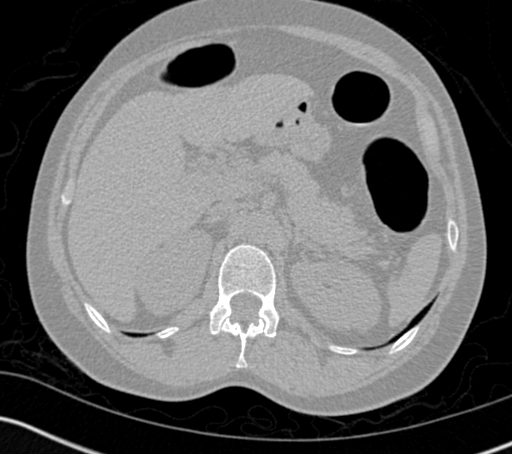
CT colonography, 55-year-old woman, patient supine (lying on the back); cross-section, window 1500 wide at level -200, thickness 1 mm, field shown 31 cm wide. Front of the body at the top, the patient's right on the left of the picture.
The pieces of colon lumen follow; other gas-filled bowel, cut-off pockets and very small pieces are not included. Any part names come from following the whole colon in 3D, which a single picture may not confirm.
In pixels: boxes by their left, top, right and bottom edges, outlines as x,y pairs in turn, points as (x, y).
The slice lies about 10 cm above the iliac crests. Colon lumen: 3 pieces.
1. Transverse colon, on the patient's right: (l=164, t=44, r=234, b=86); 2.3 cm wide; gas only.
2. Splenic flexure running into the transverse colon, on the patient's left: (l=333, t=72, r=388, b=121); 3.0 cm wide; filled with gas.
3. Descending colon running into the splenic flexure, on the patient's left: (l=363, t=138, r=427, b=231); 3.5 cm wide; filled with gas.
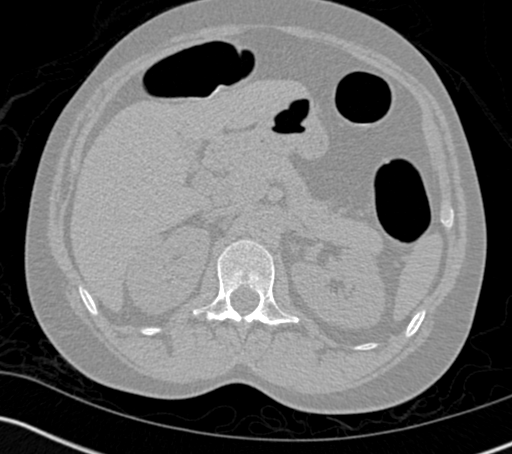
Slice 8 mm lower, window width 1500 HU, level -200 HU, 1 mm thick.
The open lumen of the colon shows in 3 places.
1. Transverse colon, on the patient's right: (l=144, t=42, r=253, b=96); 3.0 cm wide; filled with gas.
2. Transverse colon near the splenic flexure, on the patient's left: (l=336, t=72, r=390, b=122); 3.0 cm wide; no fluid.
3. Descending colon near the splenic flexure, on the patient's left: (l=375, t=160, r=429, b=241); 3.1 cm wide; gas only.
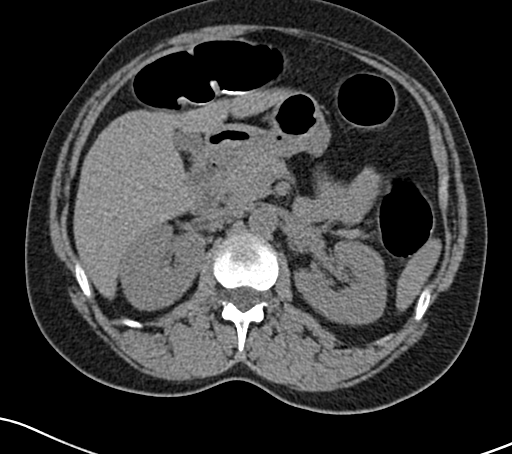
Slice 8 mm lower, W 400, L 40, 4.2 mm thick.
The open lumen of the colon shows in 3 places.
1. Transverse colon, near the midline: outline (215,42,240,43,255,50,264,47,271,56,278,55,278,67,262,82,241,93,223,92,220,82,210,77,206,83,212,96,207,100,193,100,181,93,172,105,158,105,138,95,135,82,146,67,180,53,195,61,198,46); 2.8 cm wide; a little fluid, tagged (470 HU), up to 4 mm deep, fluid at (l=222, t=88, r=240, b=94).
2. Transverse colon near the splenic flexure, on the patient's left: (l=340, t=76, r=392, b=123); 2.9 cm wide; gas-filled, no fluid.
3. Descending colon near the splenic flexure, on the patient's left: (l=381, t=188, r=430, b=254); 3.0 cm wide; gas-filled, no fluid.